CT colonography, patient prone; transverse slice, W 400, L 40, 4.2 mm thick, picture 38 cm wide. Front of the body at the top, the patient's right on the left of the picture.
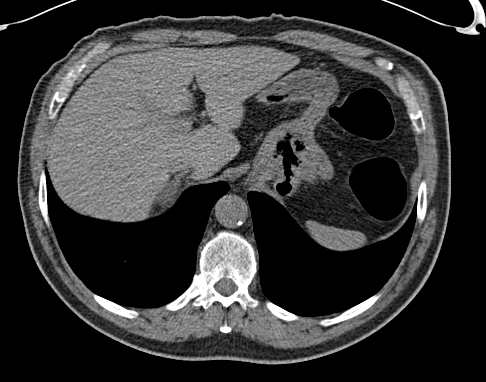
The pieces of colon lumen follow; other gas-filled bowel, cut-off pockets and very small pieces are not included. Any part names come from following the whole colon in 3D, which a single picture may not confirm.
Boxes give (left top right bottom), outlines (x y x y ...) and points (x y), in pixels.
The slice lies about 16 cm above the iliac crests. Colon lumen: 2 pieces.
Left colic (splenic) flexure, on the patient's left, at (331 90 392 137): 3.5 cm wide, no fluid. Descending colon near the left colic (splenic) flexure, on the patient's left, at (350 159 404 218): 3.7 cm wide, no fluid.